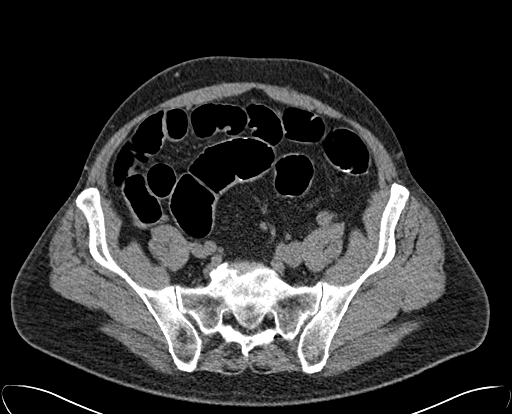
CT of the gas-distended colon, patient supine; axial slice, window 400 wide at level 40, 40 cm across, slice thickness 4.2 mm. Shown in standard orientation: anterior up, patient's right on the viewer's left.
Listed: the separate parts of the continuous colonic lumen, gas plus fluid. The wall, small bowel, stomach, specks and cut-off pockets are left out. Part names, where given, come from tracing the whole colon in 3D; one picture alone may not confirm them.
In pixels: boxes by their left, top, right and bottom edges, outlines as x,y pairs in turn, points as (x, y).
Height: about 6 cm below the top of the iliac crests. 4 separate pieces of colon lumen.
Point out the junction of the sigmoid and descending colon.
On the patient's left, outline (337,130,345,130,354,134,363,145,367,157,365,165,360,171,355,172,358,167,355,163,343,167,340,163,335,163,333,161,330,151,337,139), 2.3 cm wide, gas only.
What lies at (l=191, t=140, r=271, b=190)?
Sigmoid colon, 2.8 cm wide, no fluid.
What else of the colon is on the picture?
Sigmoid colon, on the patient's right, (l=171, t=175, r=212, b=236), 2.9 cm wide, gas-filled, no fluid.
Sigmoid colon, on the patient's left, (l=276, t=156, r=312, b=193), 2.5 cm wide, filled with gas.